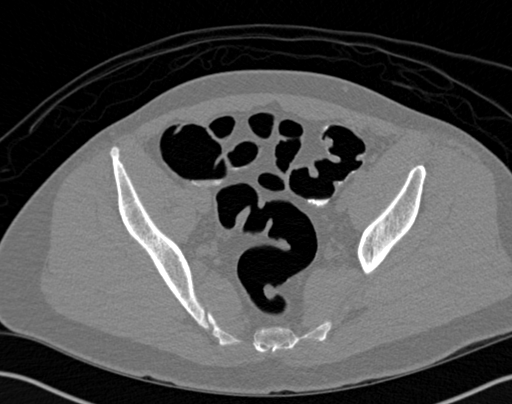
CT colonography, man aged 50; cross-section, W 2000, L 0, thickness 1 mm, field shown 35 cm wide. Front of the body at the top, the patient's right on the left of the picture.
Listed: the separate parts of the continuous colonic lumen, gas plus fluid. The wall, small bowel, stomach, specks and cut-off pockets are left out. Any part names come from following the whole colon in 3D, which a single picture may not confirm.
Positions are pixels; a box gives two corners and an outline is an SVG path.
The fluid lies against the back wall of the bowel, so the patient is supine (face up).
Height: about 9 cm below the top of the iliac crests. 3 separate pieces of colon lumen.
1. Cecum, on the patient's right: x1=160 y1=124 x2=224 y2=185; 3.3 cm wide; fluid fills about 10%, contrast-tagged, about 200 HU, up to 6 mm deep, fluid at x1=185 y1=178 x2=221 y2=185.
2. Sigmoid colon near the rectum, near the midline: outline M240 184L254 190L259 209L266 203H289L307 217L314 231L316 249L309 263L281 283L266 282L262 287L269 301L276 296L283 300L282 310L277 312L257 305L238 275V263L247 250L269 246L287 252L291 245L283 237L269 236L271 217L261 230H244L250 204L235 215L231 227L222 224L217 195L224 188Z; 2.5 cm wide; gas-filled, no fluid.
3. Sigmoid colon, on the patient's left: outline M332 126L349 130L363 143L364 149L354 157L361 163L342 179H334L331 183L333 191L328 201L323 205H316L291 188L290 176L293 170L306 168L308 175L315 179L319 176L315 162L326 159L337 164L341 161V157L329 149L334 145V140L327 134L323 138Z; 1.8 cm wide; 5% of it is fluid, contrast-tagged, about 780 HU, up to 6 mm deep, fluid at x1=306 y1=197 x2=328 y2=205.